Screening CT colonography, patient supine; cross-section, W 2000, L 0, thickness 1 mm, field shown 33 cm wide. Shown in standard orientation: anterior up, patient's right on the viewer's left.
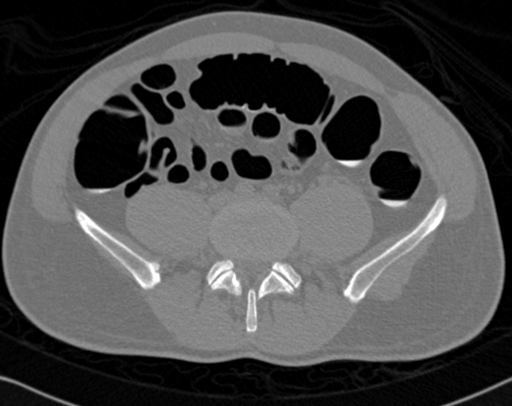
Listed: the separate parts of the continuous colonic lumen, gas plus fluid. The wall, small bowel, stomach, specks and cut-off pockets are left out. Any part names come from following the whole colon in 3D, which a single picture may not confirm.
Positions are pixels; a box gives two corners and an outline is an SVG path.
The slice lies about 1 cm below the top of the iliac crests. 5 separate pieces of colon lumen.
1. Ascending colon, on the patient's right: x1=75 y1=110 x2=146 y2=187; 3.9 cm wide; gas, with bright residue at its wall.
2. Ascending colon, on the patient's right: x1=106 y1=96 x2=137 y2=110; 0.7 cm wide; filled with gas.
3. Transverse colon, across the midline: x1=190 y1=54 x2=333 y2=123; 3.3 cm wide; filled with gas.
4. Transverse colon, on the patient's left: x1=322 y1=96 x2=379 y2=166; 3.0 cm wide; 5% of it is fluid, tagged bright, near 730 HU, up to 5 mm deep, fluid at x1=337 y1=159 x2=362 y2=166.
5. Sigmoid-descending junction, on the patient's left: x1=371 y1=151 x2=419 y2=206; 2.4 cm wide; fluid fills about 10%, contrast-tagged, about 650 HU, up to 6 mm deep, fluid at x1=382 y1=198 x2=406 y2=206.